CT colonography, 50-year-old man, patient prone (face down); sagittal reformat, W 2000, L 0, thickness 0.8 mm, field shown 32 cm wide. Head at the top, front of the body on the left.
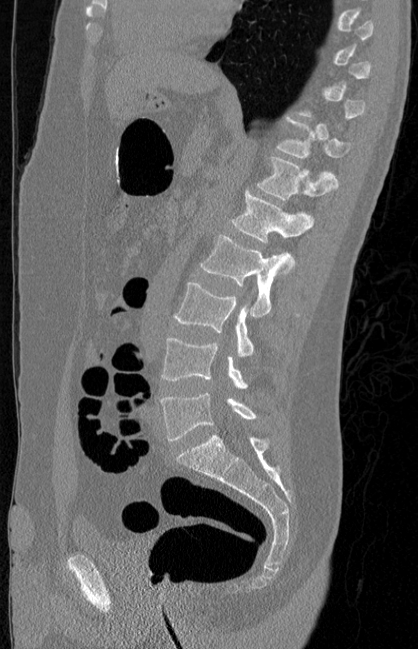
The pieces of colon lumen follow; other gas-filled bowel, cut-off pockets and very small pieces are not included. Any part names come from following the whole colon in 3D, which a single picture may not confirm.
Boxes give (left top right bottom), outlines (x y x y ...) and points (x y), in pixels.
The plane lies 1 cm left of the midline. 3 separate pieces of colon lumen.
| Part | Place | Width | Content |
| --- | --- | --- | --- |
| colonic loop | (115 119 173 195) | 3.8 cm | under 5% fluid, up to 5 mm deep, fluid at (116 172 121 181) |
| colonic loop | (122 502 158 532) | 2.2 cm | filled with gas |
| colonic loop | outline (174 477 188 480 197 488 219 492 260 520 265 537 247 570 216 582 192 578 174 582 165 571 161 581 152 582 155 572 149 566 151 551 170 529 184 530 183 527 203 524 255 542 249 533 235 530 219 519 169 513 164 508 161 489 167 479) | 4.2 cm | gas-filled; some tagged residue lies along the wall |